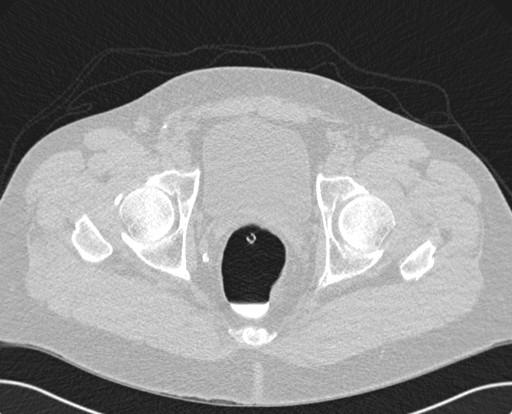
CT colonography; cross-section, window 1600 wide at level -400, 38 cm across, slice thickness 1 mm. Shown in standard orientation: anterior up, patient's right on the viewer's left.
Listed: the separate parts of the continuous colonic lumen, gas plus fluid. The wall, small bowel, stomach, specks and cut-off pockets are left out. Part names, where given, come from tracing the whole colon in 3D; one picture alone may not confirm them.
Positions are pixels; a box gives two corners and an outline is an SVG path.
The fluid lies against the posterior wall of the bowel, so the patient is supine (face up).
The slice lies about 13 cm below the top of the iliac crests. One piece of colon lumen.
1. Rectum, near the midline: x1=222 y1=226 x2=284 y2=317; 4.4 cm wide; about 10% fluid, tagged (950 HU), up to 13 mm deep, fluid at x1=231 y1=301 x2=268 y2=317.